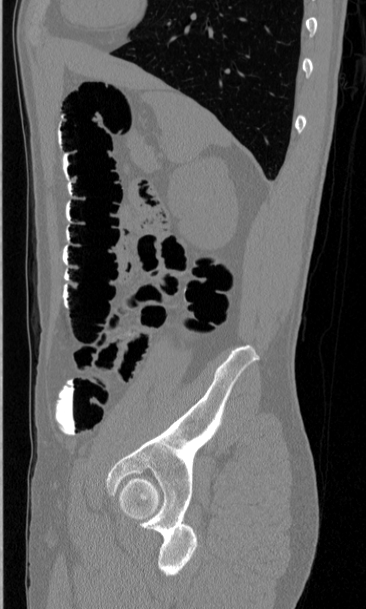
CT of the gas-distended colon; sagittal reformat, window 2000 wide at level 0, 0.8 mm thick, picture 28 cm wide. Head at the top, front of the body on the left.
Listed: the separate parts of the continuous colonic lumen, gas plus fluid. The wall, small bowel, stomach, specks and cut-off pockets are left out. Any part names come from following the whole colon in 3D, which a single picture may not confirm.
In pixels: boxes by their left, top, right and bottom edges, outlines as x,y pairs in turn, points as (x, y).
Patient prone: fluid settles along the anterior wall.
The plane lies 7 cm left of the midline. 3 separate pieces of colon lumen.
1. Loop of colon: (l=56, t=379, r=107, b=434); 2.7 cm wide; about 40% fluid, tagged bright, near 1130 HU, up to 16 mm deep, fluid at (l=56, t=379, r=76, b=434).
2. Loop of colon: (l=61, t=82, r=130, b=342); 3.3 cm wide; fluid fills about 5%, tagged (820 HU), fluid at (l=63, t=153, r=77, b=196), (l=65, t=201, r=72, b=222), (l=66, t=226, r=71, b=243), (l=62, t=246, r=70, b=264), (l=64, t=270, r=72, b=280) and (l=62, t=285, r=70, b=307).
3. Loop of colon: outline (201,259,209,259,210,266,222,266,231,276,228,289,214,290,215,293,224,295,227,300,224,319,219,323,208,321,207,323,213,328,207,331,187,326,188,320,199,320,194,311,188,308,193,302,183,299,186,296,183,291,188,289,189,282,195,280,203,284,207,280,205,276,197,276,193,273,193,269,199,266,197,261); 2.3 cm wide; a trace of fluid.